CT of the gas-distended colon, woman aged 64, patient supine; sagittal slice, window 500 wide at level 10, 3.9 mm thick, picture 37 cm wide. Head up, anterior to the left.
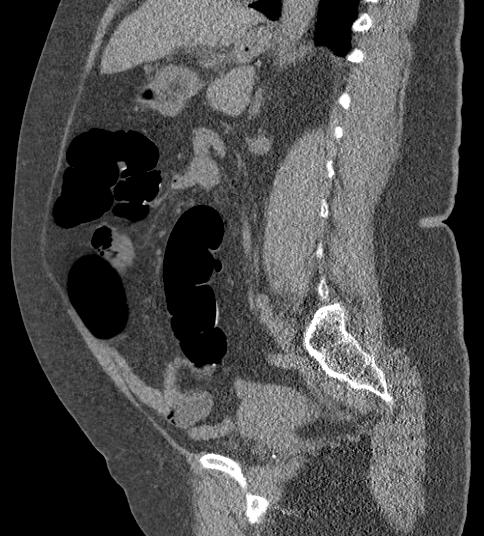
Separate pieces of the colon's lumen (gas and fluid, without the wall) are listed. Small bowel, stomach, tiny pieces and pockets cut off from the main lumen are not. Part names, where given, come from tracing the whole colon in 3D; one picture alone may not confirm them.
Boxes give (left top right bottom), outlines (x y x y ...) and points (x y), in pixels.
The plane lies 3 cm left of the midline. The open lumen of the colon shows in 3 places.
1. Colonic loop: (56 131 159 225); 3.5 cm wide; gas only.
2. Colonic loop: (71 260 124 335); 3.6 cm wide; gas-filled, no fluid.
3. Colonic loop: (164 206 224 362); 3.3 cm wide; filled with gas.